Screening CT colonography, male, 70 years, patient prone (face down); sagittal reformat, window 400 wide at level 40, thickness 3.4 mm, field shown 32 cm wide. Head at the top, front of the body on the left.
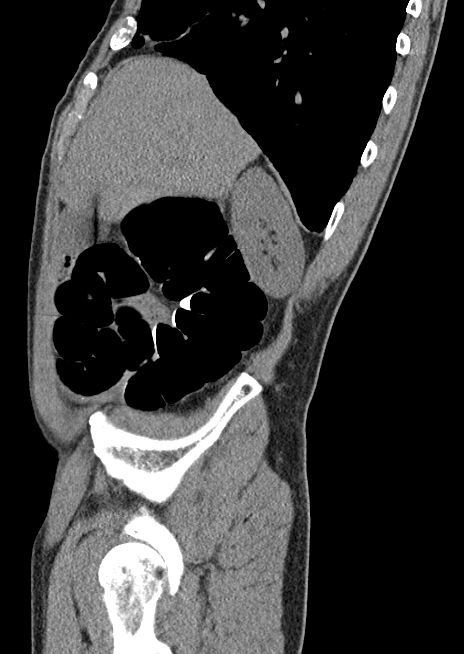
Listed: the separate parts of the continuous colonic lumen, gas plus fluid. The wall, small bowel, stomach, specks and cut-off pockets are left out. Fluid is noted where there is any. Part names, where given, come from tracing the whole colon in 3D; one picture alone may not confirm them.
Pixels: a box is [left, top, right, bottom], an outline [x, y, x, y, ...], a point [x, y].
The plane lies 9 cm right of the midline. Colon lumen: one piece.
| Part | Place | Width | Content |
| --- | --- | --- | --- |
| hepatic flexure running into the ascending colon | outline [161, 199, 203, 201, 204, 219, 216, 207, 226, 233, 205, 250, 201, 263, 205, 266, 229, 236, 235, 247, 222, 261, 237, 250, 245, 283, 261, 292, 265, 310, 257, 319, 258, 338, 238, 351, 228, 369, 174, 400, 156, 385, 163, 404, 144, 407, 131, 403, 126, 391, 132, 378, 161, 358, 158, 326, 176, 330, 187, 342, 177, 311, 201, 317, 206, 312, 181, 302, 212, 294, 201, 284, 171, 297, 164, 287, 174, 280, 173, 268, 168, 263, 157, 280, 132, 251, 125, 219, 139, 209, 135, 225] | 4.5 cm | a little fluid, contrast-tagged, about 900 HU, up to 8 mm deep, fluid at [181, 296, 192, 309] |